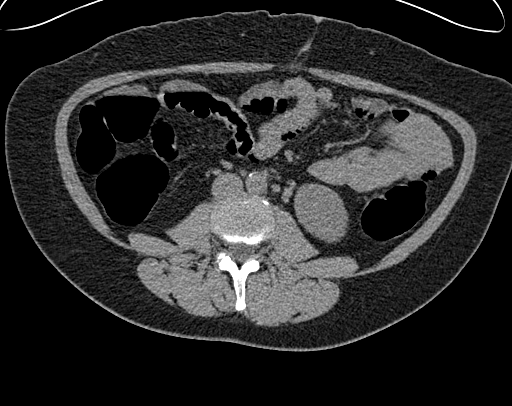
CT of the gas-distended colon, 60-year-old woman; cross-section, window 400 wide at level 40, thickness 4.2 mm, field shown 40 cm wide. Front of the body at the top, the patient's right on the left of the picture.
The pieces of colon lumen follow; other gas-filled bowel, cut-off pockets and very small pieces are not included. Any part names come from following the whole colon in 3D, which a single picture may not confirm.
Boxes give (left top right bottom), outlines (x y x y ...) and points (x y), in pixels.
Position: prone (face down), as the fluid layers on the front side.
Level: about 4 cm above the top of the iliac crests. The open lumen of the colon shows in 5 places.
Transverse colon, on the patient's right, at outline (87 106 99 111 104 129 114 143 114 147 109 149 104 163 95 170 88 169 81 163 77 151 78 141 84 131 81 112): 2.5 cm wide, no fluid. Ascending colon, on the patient's right, at (97 157 166 223): 3.7 cm wide, gas only. Transverse colon, on the patient's right, at (100 86 154 140): 3.2 cm wide, fluid fills about 20%, untagged (20 HU), up to 11 mm deep, fluid at (107 86 151 99). Transverse colon, near the midline, at (262 99 271 110): 0.6 cm wide, gas only. Descending colon, on the patient's left, at (363 188 423 238): 2.8 cm wide, no fluid.